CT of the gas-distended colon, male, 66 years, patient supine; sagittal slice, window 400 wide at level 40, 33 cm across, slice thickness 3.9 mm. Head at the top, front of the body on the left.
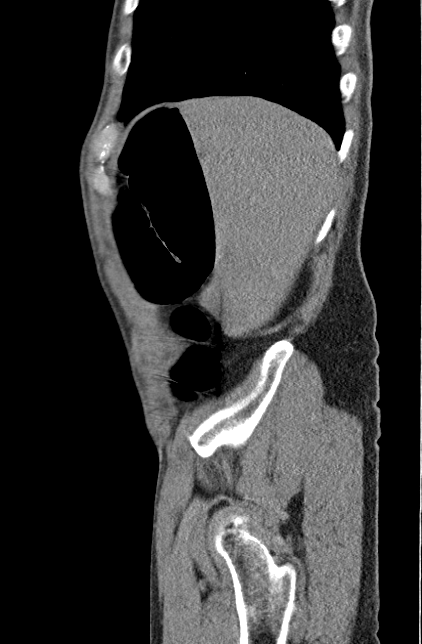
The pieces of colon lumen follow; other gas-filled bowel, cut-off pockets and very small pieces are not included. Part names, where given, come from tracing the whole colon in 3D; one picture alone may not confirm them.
Pixels: a box is [left, top, right, bottom], an outline [x, y, x, y, ...], a point [x, y].
The plane lies 12 cm right of the midline. Colon lumen: 3 pieces.
1. Colonic loop: [117, 110, 213, 302]; 5.4 cm wide; no fluid.
2. Colonic loop: [176, 308, 205, 338]; 1.9 cm wide; filled with gas.
3. Colonic loop: [176, 348, 220, 388]; 2.8 cm wide; no fluid.